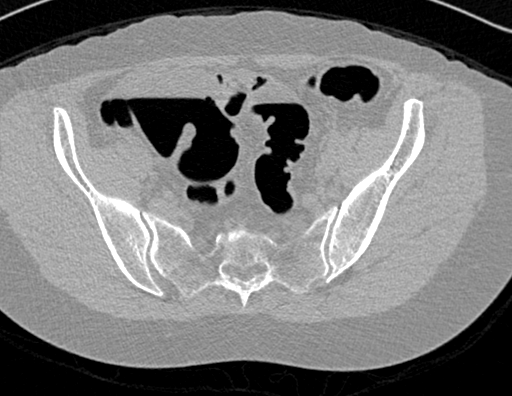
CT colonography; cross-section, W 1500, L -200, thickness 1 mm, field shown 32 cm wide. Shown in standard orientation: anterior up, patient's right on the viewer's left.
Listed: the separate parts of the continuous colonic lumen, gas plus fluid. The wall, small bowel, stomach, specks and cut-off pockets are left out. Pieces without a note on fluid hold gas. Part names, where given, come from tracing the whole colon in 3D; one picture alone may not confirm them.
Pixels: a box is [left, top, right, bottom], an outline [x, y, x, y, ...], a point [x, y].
Position: prone (lying on the front), as the fluid layers on the front side.
Level: about 8 cm below the top of the iliac crests. 3 separate pieces of colon lumen.
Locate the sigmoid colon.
Near the midline, outline [271, 83, 289, 87, 300, 99, 292, 103, 302, 107, 308, 120, 307, 133, 293, 140, 303, 149, 295, 160, 287, 157, 282, 168, 284, 173, 289, 173, 285, 191, 291, 204, 280, 212, 263, 200, 255, 178, 257, 160, 272, 153, 266, 142, 271, 139, 268, 128, 276, 117, 270, 114, 264, 120, 254, 107, 265, 104, 259, 101, 259, 97], 2.0 cm wide, 15% of it is fluid, not tagged, about 10 HU, up to 13 mm deep, fluid at [259, 83, 300, 103]; sigmoid colon near the descending colon, on the patient's left, [320, 66, 377, 101], 1.8 cm wide.
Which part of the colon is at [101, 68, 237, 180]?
Cecum near the ascending colon, 3.9 cm wide, fluid fills about 30%, untagged (30 HU), up to 21 mm deep, fluid at [104, 68, 211, 100].